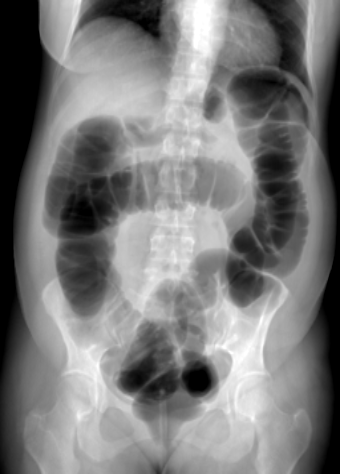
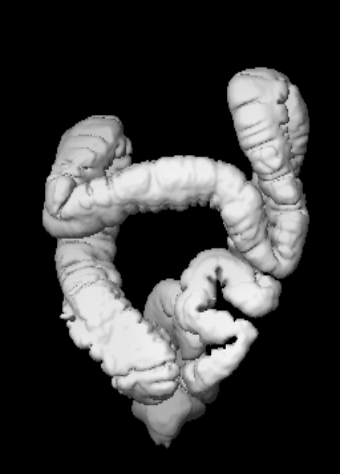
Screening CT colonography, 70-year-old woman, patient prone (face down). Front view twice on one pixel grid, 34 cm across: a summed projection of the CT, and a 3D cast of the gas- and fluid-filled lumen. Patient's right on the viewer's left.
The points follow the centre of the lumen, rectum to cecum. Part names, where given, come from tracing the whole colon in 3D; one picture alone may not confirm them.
Boxes give (left top right bottom), outlines (x y x y ...) and points (x y), in pixels.
Rectum: (158 437) -> (151 405) -> (185 393) -> (202 382).
Rectosigmoid region: (202 382) -> (184 370) -> (145 375).
Sigmoid colon: (145 375) -> (146 358) -> (164 334) -> (163 303) -> (186 306) -> (192 340) -> (200 374) -> (198 385) -> (214 368) -> (244 342) -> (216 329) -> (186 310) -> (199 278) -> (226 265) -> (241 294) -> (268 297).
Sigmoid-descending junction: (268 297) -> (254 286) -> (243 279) -> (242 262).
Descending colon: (242 262) -> (249 236) -> (273 232) -> (278 198) -> (284 162) -> (289 127) -> (291 110).
Left colic (splenic) flexure: (291 110) -> (265 87) -> (256 95).
Transverse colon: (256 95) -> (263 134) -> (276 167) -> (292 200) -> (291 236) -> (268 261) -> (249 233) -> (238 198) -> (205 179) -> (167 177) -> (132 190) -> (96 205) -> (67 217) -> (66 185) -> (77 167).
Right colic (hepatic) flexure: (77 167) -> (101 137) -> (105 154).
Ascending colon: (105 154) -> (102 193) -> (89 230) -> (81 261) -> (88 286) -> (99 313) -> (108 330).
Upper cecum or lowest ascending colon: (108 330) -> (144 342).
Cecum: (144 342) -> (153 373).
The colon measures 211 cm along its middle. It holds 2,450 mL of gas and 190 mL of fluid. Most fluid lies in the transverse colon (80 mL). The lumen is widest in the ascending colon (4.0 cm). The splenic flexure is 18 cm and the hepatic flexure 13 cm above the top of the iliac crests.